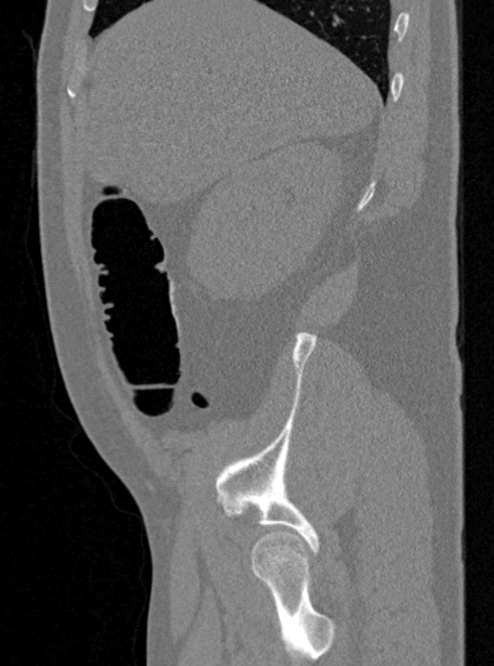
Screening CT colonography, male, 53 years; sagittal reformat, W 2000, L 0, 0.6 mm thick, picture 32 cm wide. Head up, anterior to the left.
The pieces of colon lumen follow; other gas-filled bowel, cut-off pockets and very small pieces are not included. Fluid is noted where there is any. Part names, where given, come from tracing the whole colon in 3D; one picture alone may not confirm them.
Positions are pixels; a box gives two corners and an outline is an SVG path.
The fluid lies against the posterior wall of the bowel, so the patient is supine (face up).
The plane lies 9 cm right of the midline. The open lumen of the colon shows in 2 places.
1. Ascending colon: x1=92 y1=199 x2=179 y2=383; 4.2 cm wide; under 5% fluid, tagged (230 HU), fluid at x1=167 y1=279 x2=179 y2=331.
2. Upper cecum or lowest ascending colon: x1=135 y1=388 x2=172 y2=415; 1.6 cm wide.